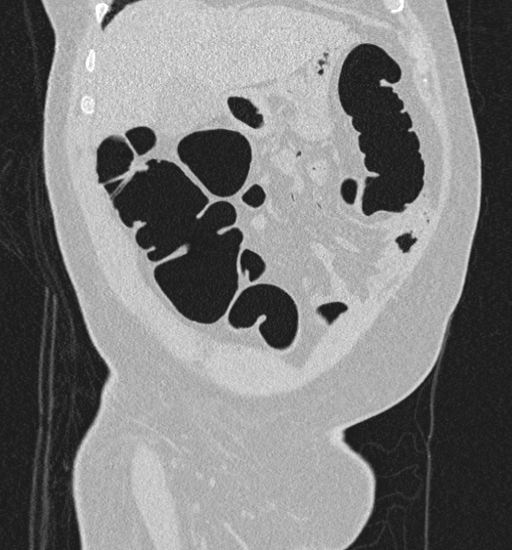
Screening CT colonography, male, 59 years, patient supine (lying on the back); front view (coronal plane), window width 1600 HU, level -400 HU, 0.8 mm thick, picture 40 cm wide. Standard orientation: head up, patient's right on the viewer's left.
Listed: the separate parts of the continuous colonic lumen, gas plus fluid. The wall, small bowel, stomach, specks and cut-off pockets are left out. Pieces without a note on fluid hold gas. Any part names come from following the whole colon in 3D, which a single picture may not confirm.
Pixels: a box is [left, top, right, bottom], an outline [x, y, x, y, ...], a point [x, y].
The open lumen of the colon shows in 8 places.
Right colic (hepatic) flexure running into the ascending colon, on the patient's right, at [97, 138, 132, 181]: 2.6 cm wide. Ascending colon near the right colic (hepatic) flexure, on the patient's right, at [105, 179, 121, 193]: 0.7 cm wide. Cecum near the ascending colon, on the patient's right, at outline [151, 160, 173, 163, 200, 189, 207, 202, 195, 215, 196, 219, 217, 202, 226, 202, 234, 209, 234, 221, 215, 233, 221, 236, 232, 228, 241, 232, 235, 261, 237, 287, 224, 312, 213, 322, 186, 317, 155, 278, 156, 267, 186, 254, 189, 244, 184, 243, 159, 259, 150, 259, 148, 253, 156, 247, 144, 248, 136, 239, 138, 230, 147, 222, 135, 219, 131, 226, 127, 225, 114, 205, 114, 198, 123, 187, 136, 172, 145, 172]: 5.2 cm wide. Right colic (hepatic) flexure, on the patient's right, at [126, 127, 155, 154]: 1.8 cm wide. Transverse colon, near the midline, at [178, 129, 250, 196]: 4.5 cm wide. Sigmoid colon, near the midline, at outline [262, 284, 279, 288, 290, 297, 295, 306, 296, 330, 286, 346, 275, 347, 269, 344, 261, 333, 260, 325, 267, 319, 265, 313, 259, 314, 247, 327, 236, 327, 229, 320, 230, 311, 243, 291]: 2.5 cm wide. Transverse colon, on the patient's left, at outline [361, 44, 380, 48, 399, 68, 397, 81, 381, 78, 378, 85, 391, 88, 401, 100, 398, 112, 408, 115, 411, 126, 407, 131, 413, 132, 418, 141, 422, 185, 417, 196, 405, 202, 399, 211, 378, 209, 366, 214, 363, 210, 366, 180, 380, 174, 366, 166, 366, 154, 359, 141, 362, 133, 353, 125, 353, 117, 345, 111, 339, 94, 345, 59]: 4.0 cm wide. Transverse colon, on the patient's left, at [341, 179, 356, 203]: 1.1 cm wide.